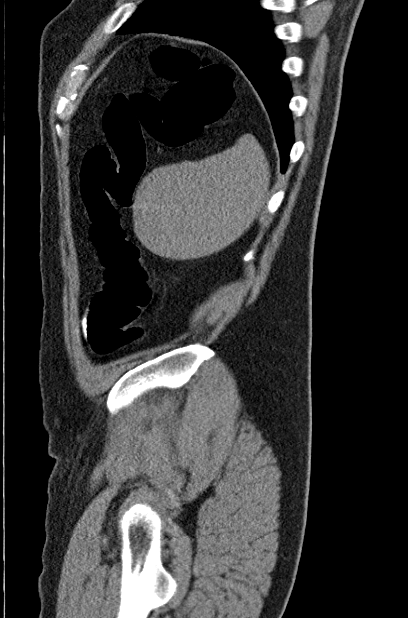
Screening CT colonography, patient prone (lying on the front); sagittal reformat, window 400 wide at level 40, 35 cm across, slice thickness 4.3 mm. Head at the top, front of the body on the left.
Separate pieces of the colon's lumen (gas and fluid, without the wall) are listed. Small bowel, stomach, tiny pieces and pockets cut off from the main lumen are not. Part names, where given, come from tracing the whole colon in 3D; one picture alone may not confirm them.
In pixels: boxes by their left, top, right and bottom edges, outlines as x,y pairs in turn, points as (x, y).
The plane lies 14 cm left of the midline. 3 separate pieces of colon lumen.
Colon at outline (120,95,138,125,144,163,128,205,119,203,104,185,100,189,117,215,124,234,122,240,137,250,135,265,143,272,141,282,149,296,144,304,132,302,137,314,116,327,122,333,131,329,138,333,112,348,97,350,84,335,83,321,92,319,92,302,106,290,108,267,91,234,94,222,83,199,81,172,87,153,104,147,115,174,120,174,121,163,104,126,105,114): 3.2 cm wide, a little fluid, contrast-tagged, about 300 HU, up to 6 mm deep, fluid at (l=83, t=319, r=89, b=337). Colon at outline (213,65,223,66,233,74,232,97,223,113,204,123,198,133,183,142,174,144,158,138,137,113,135,99,141,96,156,101,159,123,164,125,163,103,172,88): 4.2 cm wide, no fluid. Colon at (l=154, t=48, r=198, b=78): 2.4 cm wide, filled with gas.